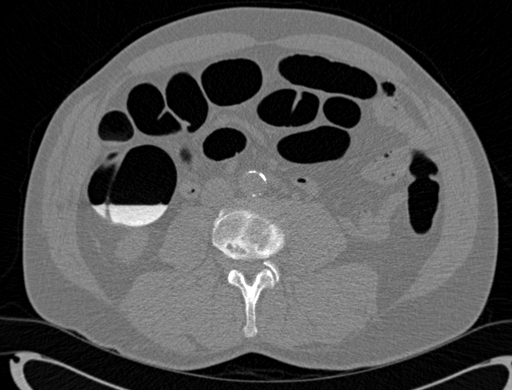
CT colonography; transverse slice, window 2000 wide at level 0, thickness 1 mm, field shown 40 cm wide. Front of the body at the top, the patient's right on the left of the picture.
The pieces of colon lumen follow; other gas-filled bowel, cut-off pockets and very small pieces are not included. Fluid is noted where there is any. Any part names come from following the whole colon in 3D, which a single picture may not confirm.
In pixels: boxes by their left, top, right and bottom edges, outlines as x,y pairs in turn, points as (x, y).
The fluid lies against the back wall of the bowel, so the patient is supine (face up).
Level: about 3 cm above the iliac crests. The open lumen of the colon shows in 4 places.
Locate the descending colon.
On the patient's left, (l=408, t=154, r=438, b=232), 2.3 cm wide.
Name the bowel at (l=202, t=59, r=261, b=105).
Sigmoid colon, 3.4 cm wide.
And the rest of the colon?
Ascending colon, on the patient's right, (l=88, t=145, r=175, b=226), 4.6 cm wide, about 25% fluid, tagged bright, near 730 HU, up to 20 mm deep, fluid at (l=93, t=202, r=166, b=226).
Sigmoid colon, on the patient's left, outline (295,55,317,56,332,63,359,69,373,79,375,92,370,97,361,98,293,83,282,75,279,64), 2.5 cm wide.